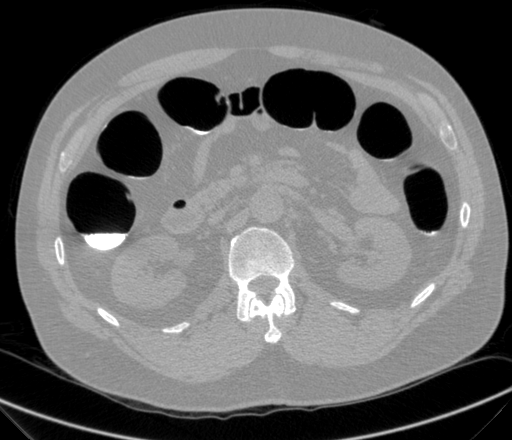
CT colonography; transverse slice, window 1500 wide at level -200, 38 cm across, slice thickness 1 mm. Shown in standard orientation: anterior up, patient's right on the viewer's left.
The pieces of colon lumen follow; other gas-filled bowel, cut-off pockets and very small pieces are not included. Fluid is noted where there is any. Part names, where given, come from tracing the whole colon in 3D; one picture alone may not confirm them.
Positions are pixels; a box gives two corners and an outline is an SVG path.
The fluid lies against the back wall of the bowel, so the patient is supine.
Level: about 10 cm above the top of the iliac crests. 6 separate pieces of colon lumen.
Ascending colon near the right colic (hepatic) flexure, on the patient's right, at x1=67 y1=173 x2=134 y2=249: 4.3 cm wide, about 20% fluid, tagged bright, near 1100 HU, up to 17 mm deep, fluid at x1=81 y1=227 x2=126 y2=249. Transverse colon, on the patient's right, at x1=98 y1=112 x2=161 y2=178: 4.3 cm wide. Transverse colon, on the patient's right, at x1=159 y1=78 x2=226 y2=134: 3.5 cm wide, 5% of it is fluid, tagged (350 HU), fluid at x1=187 y1=125 x2=210 y2=134. Transverse colon, on the patient's left, at x1=263 y1=69 x2=354 y2=129: 3.9 cm wide. Descending colon, on the patient's left, at x1=358 y1=103 x2=410 y2=157: 3.7 cm wide. Descending colon, on the patient's left, at x1=404 y1=169 x2=446 y2=235: 2.8 cm wide, a little fluid, up to 5 mm deep, fluid at x1=423 y1=229 x2=437 y2=235.